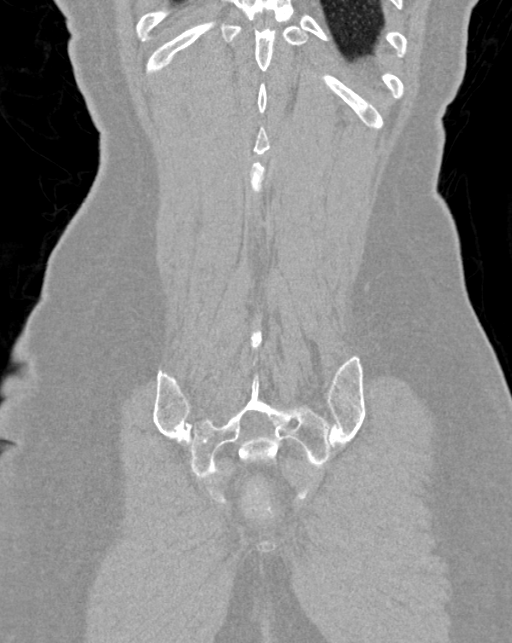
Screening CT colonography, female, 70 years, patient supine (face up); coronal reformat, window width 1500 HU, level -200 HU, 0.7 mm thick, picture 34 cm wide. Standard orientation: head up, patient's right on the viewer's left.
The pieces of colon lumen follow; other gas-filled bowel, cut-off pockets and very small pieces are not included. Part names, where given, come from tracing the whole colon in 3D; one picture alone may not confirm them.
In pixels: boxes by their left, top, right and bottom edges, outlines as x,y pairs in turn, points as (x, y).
One piece of colon lumen.
Rectum near the sigmoid colon, near the midline, at outline (256,479,267,480,265,481,265,485,254,491,254,497,276,504,278,509,283,512,281,518,266,534,258,532,251,525,252,520,250,517,246,516,242,511,242,508,254,506,256,504,244,498,244,496,249,493,246,490,247,486,254,486,256,484): 1.8 cm wide, fluid-filled, almost no gas, about 110 HU.